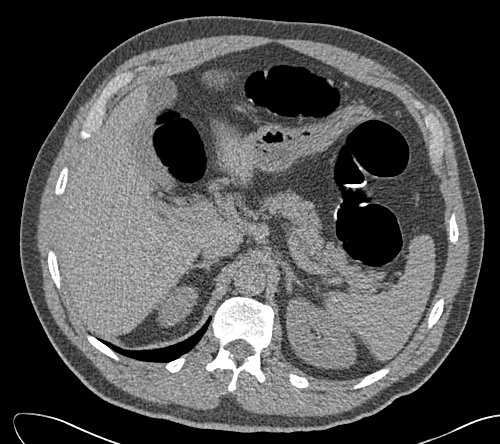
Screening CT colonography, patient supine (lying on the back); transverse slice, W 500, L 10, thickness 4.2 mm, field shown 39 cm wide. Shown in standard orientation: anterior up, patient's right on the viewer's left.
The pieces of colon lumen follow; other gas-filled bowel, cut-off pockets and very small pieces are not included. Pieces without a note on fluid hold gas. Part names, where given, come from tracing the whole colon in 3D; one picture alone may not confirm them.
Boxes give (left top right bottom), outlines (x y x y ...) and points (x y), in pixels.
The slice lies about 13 cm above the iliac crests. 5 separate pieces of colon lumen.
Right colic (hepatic) flexure, on the patient's right, at (156 120 203 179): 3.2 cm wide. Transverse colon, on the patient's left, at (248 67 336 114): 3.5 cm wide, gas, with bright residue at its wall. Left colic (splenic) flexure, on the patient's left, at outline (344 151 347 152 349 158 356 166 357 171 361 174 362 180 360 182 339 182 337 180 338 162): 1.6 cm wide, gas, with bright residue at its wall. Descending colon running into the left colic (splenic) flexure, on the patient's left, at (337 196 400 264): 3.9 cm wide, gas-filled; some tagged residue lies along the wall. Transverse colon near the left colic (splenic) flexure, on the patient's left, at (348 121 407 175): 3.7 cm wide.